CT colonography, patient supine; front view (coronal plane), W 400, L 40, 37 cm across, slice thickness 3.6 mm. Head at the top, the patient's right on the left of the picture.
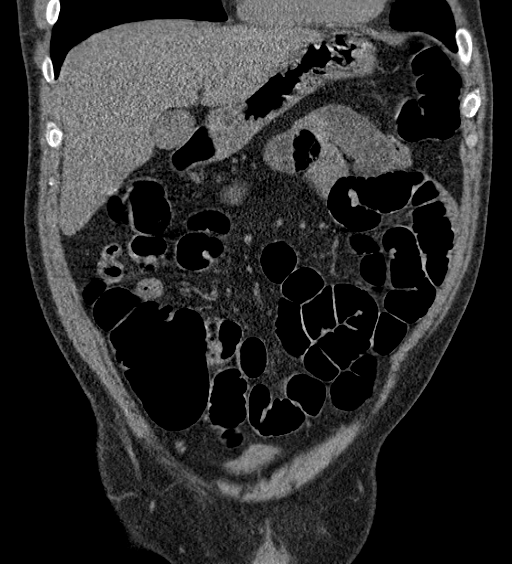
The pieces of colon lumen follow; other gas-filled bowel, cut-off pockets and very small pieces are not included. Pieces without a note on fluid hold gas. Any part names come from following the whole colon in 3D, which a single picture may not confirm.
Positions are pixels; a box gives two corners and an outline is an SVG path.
The open lumen of the colon shows in 10 places.
Ascending colon near the cecum, on the patient's right, at x1=85 y1=284 x2=101 y2=300: 0.8 cm wide. Cecum-ascending junction, on the patient's right, at outline M114 289L127 291L134 298V301L133 304L109 328H106L101 326L96 319L95 307L107 292Z: 1.9 cm wide. Hepatic flexure, on the patient's right, at x1=109 y1=201 x2=119 y2=216: 0.7 cm wide. Cecum, on the patient's right, at x1=111 y1=304 x2=207 y2=428: 5.2 cm wide. Transverse colon near the hepatic flexure, on the patient's right, at x1=132 y1=182 x2=167 y2=231: 2.0 cm wide. Sigmoid colon, near the midline, at x1=211 y1=370 x2=245 y2=425: 2.2 cm wide. Sigmoid colon, on the patient's left, at x1=332 y1=373 x2=369 y2=407: 2.3 cm wide. Sigmoid colon, on the patient's left, at x1=353 y1=361 x2=373 y2=376: 0.9 cm wide. Left colic (splenic) flexure running into the transverse colon, on the patient's left, at x1=399 y1=67 x2=458 y2=139: 2.3 cm wide. Left colic (splenic) flexure, on the patient's left, at x1=414 y1=49 x2=446 y2=72: 1.4 cm wide.